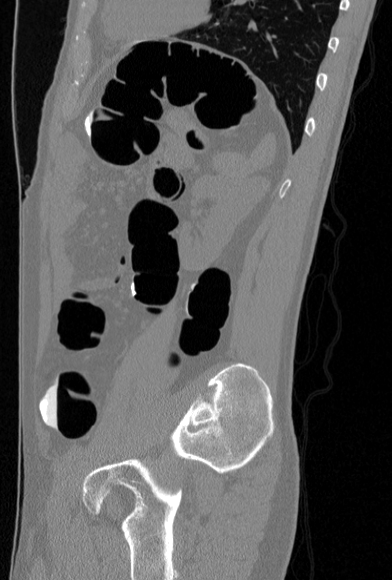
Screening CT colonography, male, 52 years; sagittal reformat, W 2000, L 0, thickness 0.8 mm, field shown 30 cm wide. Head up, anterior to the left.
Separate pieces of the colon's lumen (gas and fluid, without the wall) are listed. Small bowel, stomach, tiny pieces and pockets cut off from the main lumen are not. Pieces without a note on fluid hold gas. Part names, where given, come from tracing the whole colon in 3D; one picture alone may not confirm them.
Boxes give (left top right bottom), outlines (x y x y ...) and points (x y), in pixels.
Patient prone: fluid settles along the anterior wall.
The plane lies 6 cm left of the midline. 5 separate pieces of colon lumen.
1. Sigmoid colon: (40 372 95 437); 2.8 cm wide; 25% of it is fluid, contrast-tagged, about 770 HU, up to 14 mm deep, fluid at (40 378 58 430).
2. Sigmoid colon: (58 299 104 349); 2.7 cm wide.
3. Stretch from the descending colon to the transverse colon: outline (142 42 166 42 168 56 171 44 179 42 195 49 197 57 202 49 231 59 231 66 238 63 254 84 253 106 236 124 209 127 195 110 207 92 173 104 163 75 162 96 149 89 160 116 142 117 158 130 155 147 145 153 133 140 138 154 133 162 102 158 89 145 85 121 90 111 93 122 113 119 104 110 124 115 103 105 102 98 111 80 126 84 117 77 117 66); 3.5 cm wide; a little fluid, contrast-tagged, about 1100 HU, up to 8 mm deep, fluid at (85 112 94 137).
4. Sigmoid colon: (128 200 178 304); 3.4 cm wide; gas-filled; some tagged residue lies along the wall.
5. Descending colon: (180 268 229 354); 3.0 cm wide; gas-filled; some tagged residue lies along the wall.